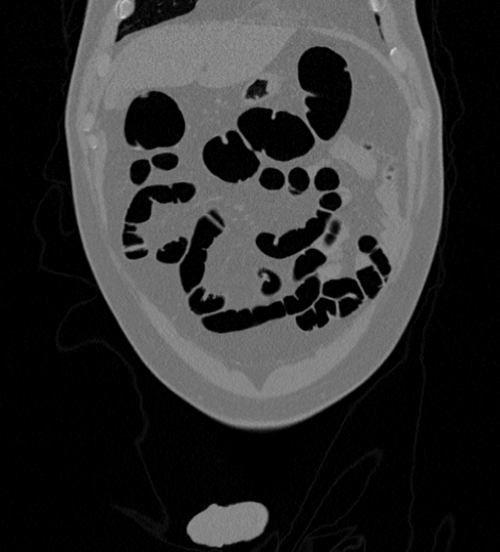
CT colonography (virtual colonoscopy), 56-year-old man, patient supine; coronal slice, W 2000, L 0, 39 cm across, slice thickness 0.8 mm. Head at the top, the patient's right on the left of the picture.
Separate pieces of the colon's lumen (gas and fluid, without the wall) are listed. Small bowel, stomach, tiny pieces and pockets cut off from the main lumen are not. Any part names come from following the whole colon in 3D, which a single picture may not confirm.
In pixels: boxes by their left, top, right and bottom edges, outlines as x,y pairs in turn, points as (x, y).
4 separate pieces of colon lumen.
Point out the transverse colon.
On the patient's right, (l=125, t=91, r=184, b=149), 3.9 cm wide, no fluid; near the midline, outline (229,131,238,134,243,144,259,162,256,170,250,176,244,179,238,178,234,182,213,173,203,157,207,142,218,136,223,144,227,144), 2.9 cm wide, no fluid; near the midline, (l=238, t=108, r=313, b=160), 3.4 cm wide, gas only; on the patient's left, (l=298, t=47, r=350, b=139), 3.5 cm wide, gas-filled, no fluid.